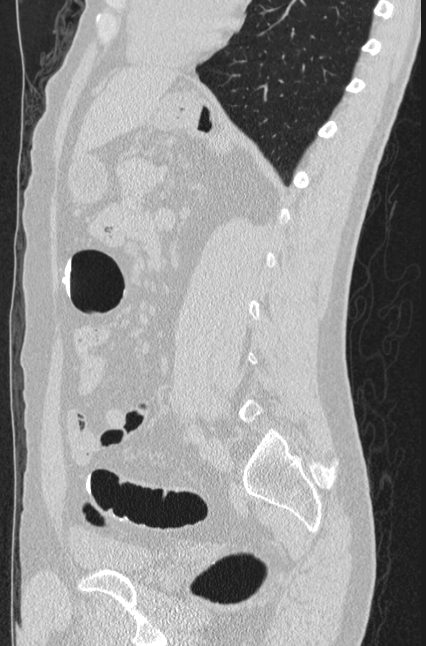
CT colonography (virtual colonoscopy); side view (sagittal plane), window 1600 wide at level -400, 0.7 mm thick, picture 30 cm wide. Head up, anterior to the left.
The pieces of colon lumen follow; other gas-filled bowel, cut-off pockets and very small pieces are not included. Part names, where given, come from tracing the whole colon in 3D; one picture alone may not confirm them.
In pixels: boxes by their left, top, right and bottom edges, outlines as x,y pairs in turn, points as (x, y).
The fluid lies against the anterior wall of the bowel, so the patient is prone (lying on the front).
The plane lies 3 cm left of the midline. The open lumen of the colon shows in 3 places.
1. Colon: (l=63, t=250, r=123, b=312); 3.9 cm wide; fluid fills about 5%, contrast-tagged, about 1170 HU, up to 6 mm deep, fluid at (l=63, t=261, r=71, b=295).
2. Colon: outline (98,470,117,476,119,486,130,483,151,490,161,489,163,502,170,491,196,495,205,504,206,515,192,524,165,527,134,522,124,513,119,516,112,507,101,507,88,492,84,475); 2.5 cm wide; under 5% fluid, tagged (840 HU), up to 6 mm deep, fluid at (l=84, t=473, r=91, b=493).
3. Rectum: (l=191, t=555, r=265, b=602); 3.1 cm wide; gas only.